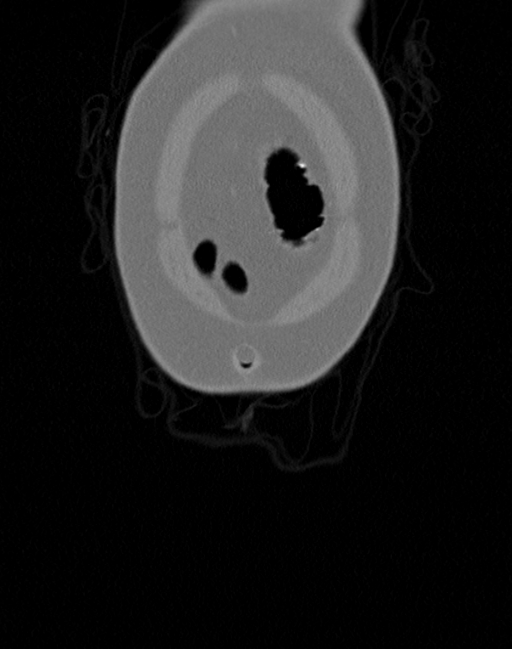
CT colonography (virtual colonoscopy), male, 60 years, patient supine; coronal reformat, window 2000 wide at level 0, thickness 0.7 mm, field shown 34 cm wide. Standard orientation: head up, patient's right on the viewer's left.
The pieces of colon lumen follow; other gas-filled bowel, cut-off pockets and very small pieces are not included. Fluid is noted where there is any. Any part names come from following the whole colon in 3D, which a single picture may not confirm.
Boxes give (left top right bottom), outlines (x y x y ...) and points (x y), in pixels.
One piece of colon lumen.
| Part | Side | Place | Width |
| --- | --- | --- | --- |
| colonic loop | on the patient's left | (266 149 322 241) | 3.1 cm |